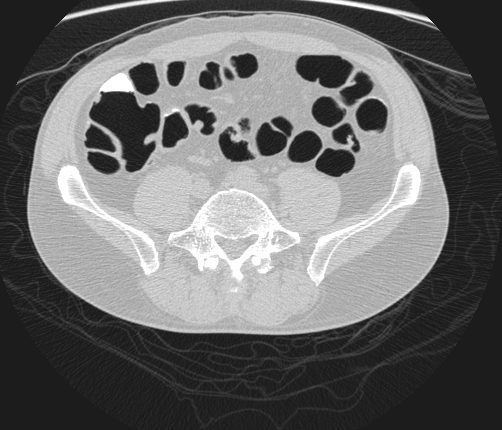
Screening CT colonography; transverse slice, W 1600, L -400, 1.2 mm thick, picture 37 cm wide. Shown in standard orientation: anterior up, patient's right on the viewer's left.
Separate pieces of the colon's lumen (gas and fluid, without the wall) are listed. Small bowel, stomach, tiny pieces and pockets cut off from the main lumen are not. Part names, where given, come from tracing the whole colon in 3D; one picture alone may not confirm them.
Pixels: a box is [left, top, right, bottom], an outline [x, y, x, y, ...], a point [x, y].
Position: prone (face down), as the fluid layers on the anterior side.
Level: about 2 cm below the iliac crests. The open lumen of the colon shows in 4 places.
| Part | Side | Place | Width | Content |
| --- | --- | --- | --- | --- |
| upper cecum or lowest ascending colon | on the patient's right | outline [91, 126, 97, 128, 108, 137, 113, 146, 113, 151, 98, 147, 89, 147, 86, 145, 85, 142, 88, 138, 86, 133] | 1.3 cm | gas-filled, no fluid |
| upper cecum or lowest ascending colon | on the patient's right | [88, 152, 118, 172] | 1.3 cm | no fluid |
| cecum | on the patient's right | outline [119, 73, 126, 76, 132, 88, 130, 93, 141, 109, 147, 104, 154, 104, 159, 111, 157, 129, 146, 134, 142, 141, 145, 146, 153, 142, 154, 148, 141, 167, 132, 171, 126, 168, 127, 160, 123, 157, 124, 147, 120, 139, 90, 116, 92, 107, 102, 98, 103, 84] | 2.9 cm | about 15% fluid, contrast-tagged, about 1100 HU, up to 16 mm deep, fluid at [101, 73, 132, 93] |
| sigmoid-descending junction | on the patient's left | [356, 99, 386, 129] | 2.1 cm | filled with gas |